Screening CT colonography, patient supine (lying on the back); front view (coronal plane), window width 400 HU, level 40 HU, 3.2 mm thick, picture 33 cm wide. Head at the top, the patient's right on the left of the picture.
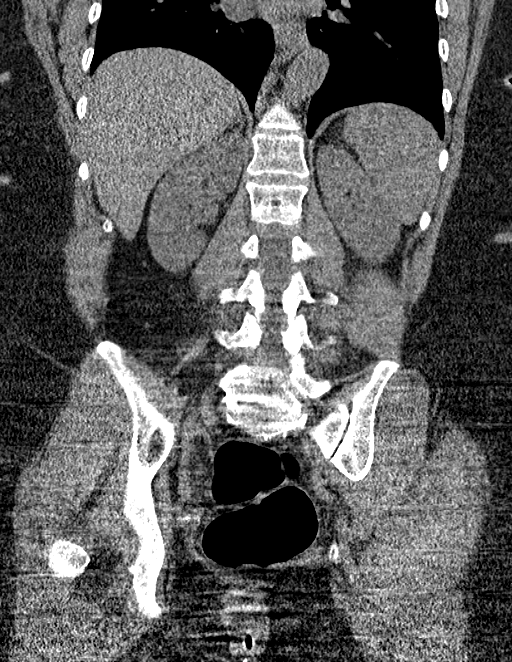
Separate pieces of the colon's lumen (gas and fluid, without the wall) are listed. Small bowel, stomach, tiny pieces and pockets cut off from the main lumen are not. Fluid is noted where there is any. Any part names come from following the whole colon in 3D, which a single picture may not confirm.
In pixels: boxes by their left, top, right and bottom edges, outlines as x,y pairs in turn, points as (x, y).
Colon lumen: 2 pieces.
1. Rectum, across the midline: (l=204, t=487, r=316, b=563); 3.9 cm wide.
2. Colonic loop, near the midline: (l=214, t=442, r=281, b=500); 3.3 cm wide.